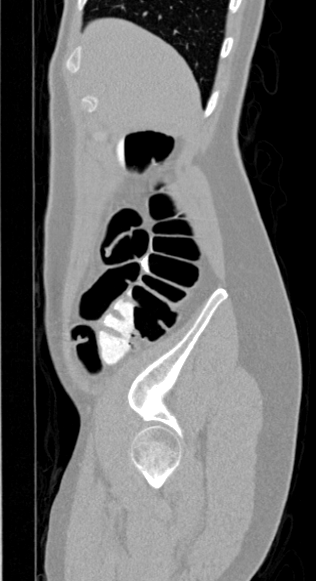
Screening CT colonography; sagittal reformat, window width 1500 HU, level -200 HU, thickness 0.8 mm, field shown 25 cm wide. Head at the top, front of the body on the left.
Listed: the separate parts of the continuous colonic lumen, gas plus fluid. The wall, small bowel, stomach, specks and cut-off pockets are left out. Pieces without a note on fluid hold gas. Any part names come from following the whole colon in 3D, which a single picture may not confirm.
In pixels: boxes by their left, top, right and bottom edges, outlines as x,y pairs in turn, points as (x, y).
The fluid lies against the anterior wall of the bowel, so the patient is prone.
The plane lies 11 cm right of the midline. The open lumen of the colon shows in 7 places.
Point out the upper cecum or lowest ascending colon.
Cecum near the ascending colon, outline (150,254,192,264,197,268,196,280,190,286,186,286,158,276,151,271,147,273,140,265,140,260,147,256,148,264), 1.8 cm wide, 10% of it is fluid, tagged bright, near 710 HU, up to 9 mm deep, fluid at (l=140, t=256, r=150, b=272); (l=153, t=237, r=199, b=259), 1.5 cm wide.
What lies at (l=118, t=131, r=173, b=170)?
Right colic (hepatic) flexure, 2.6 cm wide, about 10% fluid, tagged (530 HU), up to 6 mm deep, fluid at (l=118, t=138, r=125, b=165).
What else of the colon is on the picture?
Cecum, outline (135,286,141,287,165,303,169,311,176,314,170,326,161,319,156,320,164,332,155,339,151,340,146,335,142,336,137,328,109,328,102,324,103,319,119,317,112,306,117,302,117,298,125,297,128,290,132,293), 3.0 cm wide, about 35% fluid, tagged bright, near 500 HU, up to 27 mm deep, fluid at (l=102, t=290, r=135, b=328).
Cecum, outline (145,275,172,286,184,292,185,294,181,298,174,301,146,284,142,280,143,276), 1.0 cm wide.
Ascending colon, (l=149, t=194, r=174, b=219), 1.7 cm wide.
Ascending colon, (l=153, t=219, r=191, b=235), 1.1 cm wide.